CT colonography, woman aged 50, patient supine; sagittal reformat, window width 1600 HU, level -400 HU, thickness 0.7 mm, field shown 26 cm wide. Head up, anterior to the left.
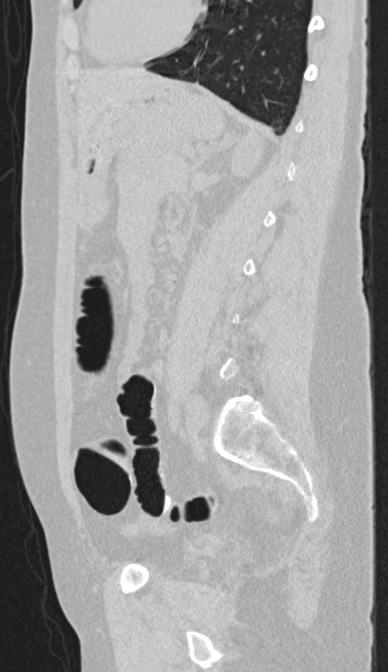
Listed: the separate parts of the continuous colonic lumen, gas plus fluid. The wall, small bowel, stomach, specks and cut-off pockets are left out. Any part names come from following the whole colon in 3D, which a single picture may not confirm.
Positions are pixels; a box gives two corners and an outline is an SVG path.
The plane lies 3 cm left of the midline. The open lumen of the colon shows in 5 places.
Transverse colon at x1=75 y1=449 x2=129 y2=514: 3.1 cm wide, no fluid. Transverse colon at x1=77 y1=278 x2=111 y2=371: 2.2 cm wide, gas-filled, no fluid. Sigmoid colon at outline M135 375L140 376L152 385L147 419L152 421L154 426V431L149 435L156 441L151 444L134 443L138 436L130 434L127 426V420L131 417L122 413L118 402L120 394L125 392L123 385Z: 2.0 cm wide, no fluid. Sigmoid colon at x1=133 y1=448 x2=163 y2=516: 1.7 cm wide, gas, with bright residue at its wall. Sigmoid colon at x1=186 y1=497 x2=208 y2=520: 1.4 cm wide, filled with gas.